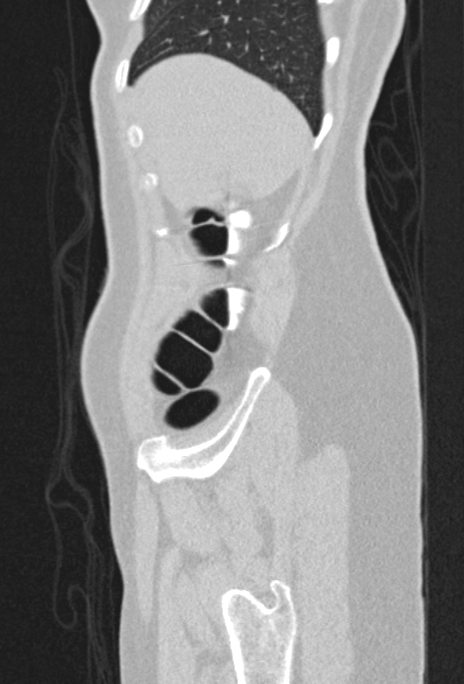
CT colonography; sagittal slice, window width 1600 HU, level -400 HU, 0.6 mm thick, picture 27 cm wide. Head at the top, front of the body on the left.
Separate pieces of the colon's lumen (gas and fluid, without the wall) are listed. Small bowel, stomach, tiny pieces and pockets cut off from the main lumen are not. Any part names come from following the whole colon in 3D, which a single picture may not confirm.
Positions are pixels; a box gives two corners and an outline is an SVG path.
Position: supine (face up), as the fluid layers on the back side.
The plane lies 11 cm right of the midline. 6 separate pieces of colon lumen.
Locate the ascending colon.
x1=192 y1=225 x2=238 y2=254, 1.6 cm wide, 25% of it is fluid, tagged (620 HU), up to 8 mm deep, fluid at x1=225 y1=227 x2=238 y2=253; stretch from the ascending colon to the cecum, outline M227 288L239 289L244 292V294H242L238 299L241 309L236 313V324L234 327H229L228 324L222 325L218 323L214 318L209 316L204 309V304L208 298H211L216 291H221L222 289L223 291H226Z, 1.7 cm wide, about 45% fluid, tagged bright, near 700 HU, up to 12 mm deep, fluid at x1=225 y1=288 x2=244 y2=327.
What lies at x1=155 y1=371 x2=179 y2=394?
Cecum, 0.8 cm wide, gas-filled, no fluid.
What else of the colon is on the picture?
Cecum, outline M170 333L178 334L210 358L211 368L196 387H187L174 374L158 364L157 358L161 344Z, 2.1 cm wide, filled with gas.
Cecum near the ascending colon, outline M191 311L200 315L207 322L215 326L220 333L219 343L215 350L212 351L206 349L187 333L175 328L178 322L185 318Z, 1.3 cm wide, gas only.
Hepatic flexure, x1=193 y1=209 x2=222 y2=223, 0.7 cm wide, gas-filled, no fluid.